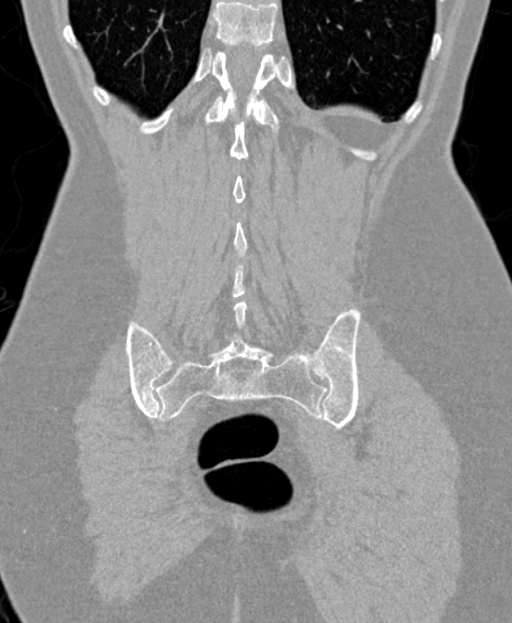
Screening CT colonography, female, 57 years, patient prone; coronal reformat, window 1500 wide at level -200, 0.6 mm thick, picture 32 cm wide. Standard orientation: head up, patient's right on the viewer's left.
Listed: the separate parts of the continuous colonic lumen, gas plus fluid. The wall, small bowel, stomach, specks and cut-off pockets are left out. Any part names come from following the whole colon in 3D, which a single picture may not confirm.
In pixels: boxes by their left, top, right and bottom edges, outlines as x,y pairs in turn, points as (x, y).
Colon lumen: 2 pieces.
Upper rectum or lowest sigmoid colon, near the midline, at (l=199, t=416, r=277, b=467): 2.6 cm wide, gas-filled, no fluid. Rectum near the sigmoid colon, near the midline, at (l=205, t=462, r=291, b=509): 3.0 cm wide, gas only.